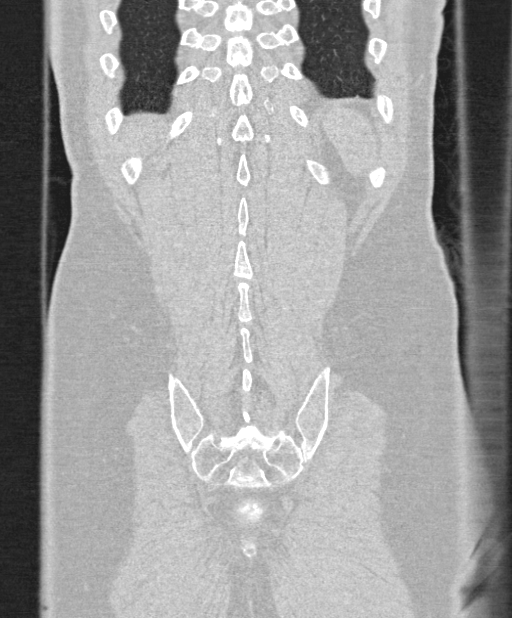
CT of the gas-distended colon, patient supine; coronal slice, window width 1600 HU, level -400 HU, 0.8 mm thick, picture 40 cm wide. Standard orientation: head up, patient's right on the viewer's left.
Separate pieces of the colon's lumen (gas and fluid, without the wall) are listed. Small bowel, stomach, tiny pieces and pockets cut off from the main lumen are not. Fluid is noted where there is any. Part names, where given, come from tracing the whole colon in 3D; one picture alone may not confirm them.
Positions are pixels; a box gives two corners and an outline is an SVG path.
The open lumen of the colon shows in one place.
Rectum, near the midline, at x1=238 y1=502 x2=261 y2=518: 1.2 cm wide, fluid-filled, almost no gas, contrast-tagged, about 320 HU.